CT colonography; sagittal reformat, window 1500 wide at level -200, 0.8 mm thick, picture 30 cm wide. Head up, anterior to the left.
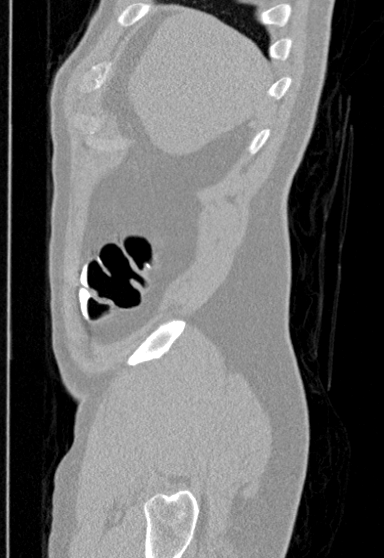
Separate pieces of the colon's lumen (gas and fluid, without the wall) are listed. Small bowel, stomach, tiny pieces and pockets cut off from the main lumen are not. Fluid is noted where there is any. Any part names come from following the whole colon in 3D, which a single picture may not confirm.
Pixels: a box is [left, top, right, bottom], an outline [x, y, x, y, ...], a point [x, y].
Position: prone, as the fluid layers on the front side.
The plane lies 13 cm right of the midline. The open lumen of the colon shows in 3 places.
1. Cecum: outline [80, 296, 89, 296, 98, 304, 106, 305, 107, 309, 105, 309, 95, 317, 91, 317, 89, 314, 85, 315, 81, 308, 81, 303, 79, 299]; 1.3 cm wide; fluid fills about 40%, tagged (1090 HU), up to 9 mm deep, fluid at [79, 296, 90, 315].
2. Cecum near the ascending colon: outline [108, 244, 119, 248, 130, 268, 142, 278, 143, 284, 133, 277, 128, 280, 139, 293, 139, 302, 135, 305, 119, 306, 112, 299, 99, 296, 96, 289, 81, 286, 80, 277, 83, 267, 93, 261, 109, 277, 112, 275, 100, 257, 101, 250]; 2.0 cm wide; about 5% fluid, contrast-tagged, about 980 HU, up to 9 mm deep, fluid at [80, 264, 90, 288].
3. Cecum-ascending junction: [125, 238, 150, 268]; 1.6 cm wide.